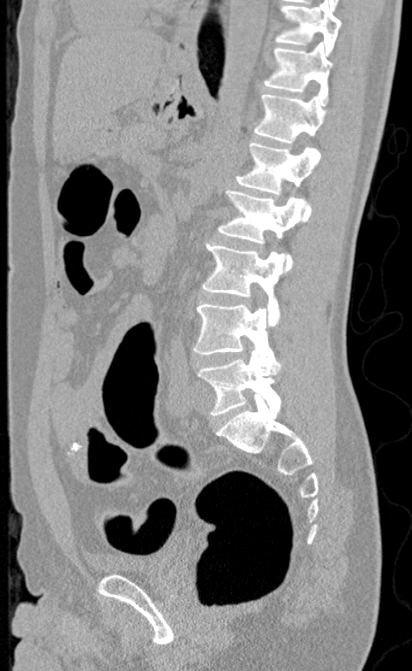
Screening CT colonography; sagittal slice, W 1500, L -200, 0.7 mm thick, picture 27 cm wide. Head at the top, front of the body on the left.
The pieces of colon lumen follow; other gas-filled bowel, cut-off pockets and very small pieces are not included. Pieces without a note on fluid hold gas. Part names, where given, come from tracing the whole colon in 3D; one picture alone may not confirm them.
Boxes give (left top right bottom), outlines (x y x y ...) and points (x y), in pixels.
The fluid lies against the front wall of the bowel, so the patient is prone (face down).
The plane lies 2 cm left of the midline. The open lumen of the colon shows in 6 places.
1. Transverse colon: (58 165 112 235); 3.2 cm wide.
2. Sigmoid colon: (65 429 126 482); 3.0 cm wide; fluid fills about 40%, up to 17 mm deep, fluid at (65 430 90 481).
3. Sigmoid colon: (103 323 157 447); 3.4 cm wide.
4. Sigmoid colon: outline (160 499 172 502 175 516 170 533 157 550 145 554 131 553 111 544 105 529 109 520 119 516 128 517 131 533 135 535 146 522 150 506); 1.8 cm wide.
5. Sigmoid colon near the rectum: (158 446 186 466); 1.3 cm wide.
6. Rectum near the sigmoid colon: (196 471 291 605); 5.4 cm wide.